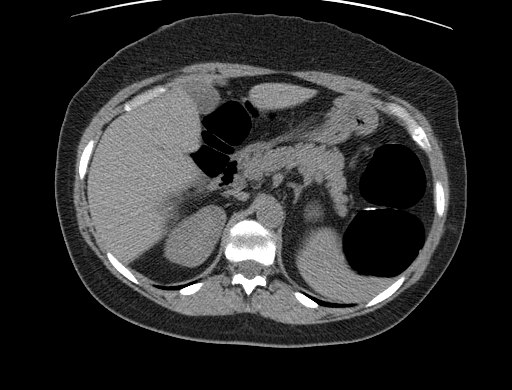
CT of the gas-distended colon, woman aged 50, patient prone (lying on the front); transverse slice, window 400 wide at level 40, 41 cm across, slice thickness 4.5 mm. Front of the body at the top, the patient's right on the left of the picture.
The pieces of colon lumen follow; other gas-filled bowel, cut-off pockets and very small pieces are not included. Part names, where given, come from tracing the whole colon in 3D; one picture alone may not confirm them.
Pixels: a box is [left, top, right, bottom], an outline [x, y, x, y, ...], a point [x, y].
Level: about 15 cm above the iliac crests. The open lumen of the colon shows in 5 places.
1. Hepatic flexure, on the patient's right: outline [205, 147, 226, 156, 225, 162, 221, 169, 214, 174, 208, 173, 194, 156]; 1.7 cm wide; filled with gas.
2. Transverse colon running into the hepatic flexure, on the patient's right: [203, 132, 230, 151]; 0.8 cm wide; gas-filled, no fluid.
3. Transverse colon near the hepatic flexure, near the midline: [205, 103, 249, 144]; 2.7 cm wide; filled with gas.
4. Descending colon near the left colic (splenic) flexure, on the patient's left: [346, 211, 422, 275]; 5.0 cm wide; filled with gas.
5. Transverse colon near the left colic (splenic) flexure, on the patient's left: [364, 146, 424, 206]; 4.4 cm wide; no fluid.
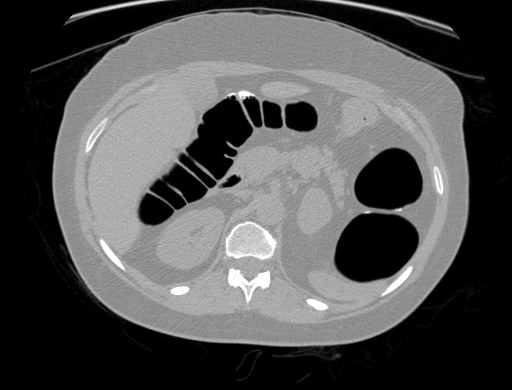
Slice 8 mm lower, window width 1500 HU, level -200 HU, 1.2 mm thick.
8 separate pieces of colon lumen.
1. Hepatic flexure, on the patient's right: [140, 194, 172, 224]; 2.0 cm wide; gas-filled, no fluid.
2. Hepatic flexure, on the patient's right: outline [177, 165, 206, 188, 201, 197, 188, 201, 177, 187, 166, 181, 166, 185, 179, 195, 185, 203, 179, 208, 175, 208, 150, 188, 158, 180, 163, 181, 164, 176, 168, 176]; 1.6 cm wide; gas-filled, no fluid.
3. Hepatic flexure, on the patient's right: outline [181, 155, 184, 155, 189, 158, 201, 171, 211, 178, 215, 183, 209, 187, 180, 160]; 0.6 cm wide; gas-filled, no fluid.
4. Transverse colon running into the hepatic flexure, near the midline: outline [236, 91, 253, 94, 258, 103, 261, 125, 254, 124, 245, 104, 239, 100, 251, 132, 238, 146, 225, 141, 236, 153, 223, 153, 232, 162, 224, 174, 216, 178, 186, 149, 199, 137, 198, 128, 204, 124, 204, 114, 225, 100, 229, 93]; 3.0 cm wide; fluid fills about 5%, tagged (460 HU), up to 10 mm deep, fluid at [227, 91, 253, 102].
5. Transverse colon, near the midline: [263, 101, 281, 127]; 1.3 cm wide; no fluid.
6. Transverse colon, on the patient's left: [285, 102, 316, 130]; 2.2 cm wide; no fluid.
7. Descending colon, on the patient's left: [335, 214, 417, 281]; 5.1 cm wide; gas only.
8. Transverse colon, on the patient's left: [355, 149, 421, 208]; 4.4 cm wide; gas only.
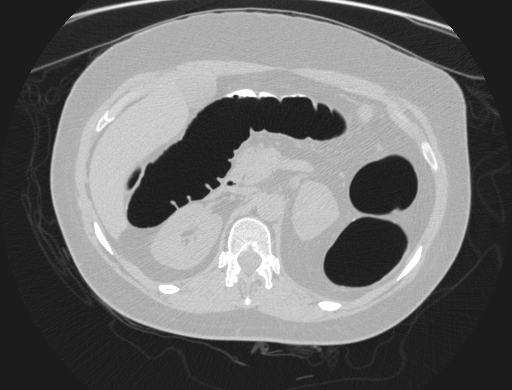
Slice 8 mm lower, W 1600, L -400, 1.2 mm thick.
The open lumen of the colon shows in 4 places.
1. Transverse colon running into the hepatic flexure, across the midline: outline [244, 89, 270, 93, 280, 103, 289, 95, 301, 94, 315, 111, 319, 104, 331, 114, 334, 111, 343, 120, 344, 128, 337, 135, 317, 139, 308, 135, 298, 138, 264, 127, 254, 130, 250, 126, 246, 139, 227, 159, 230, 166, 225, 174, 215, 177, 217, 186, 212, 188, 205, 182, 209, 190, 205, 195, 192, 199, 187, 194, 187, 202, 180, 206, 171, 199, 169, 203, 175, 209, 155, 225, 132, 224, 128, 219, 129, 204, 147, 166, 181, 141, 206, 107, 226, 94]; 4.0 cm wide; a little fluid, tagged (710 HU), up to 9 mm deep, fluid at [224, 89, 274, 99].
2. Hepatic flexure, on the patient's right: [129, 172, 139, 187]; 0.4 cm wide; no fluid.
3. Descending colon, on the patient's left: [324, 218, 406, 286]; 4.8 cm wide; gas only.
4. Transverse colon, on the patient's left: [350, 156, 416, 213]; 4.0 cm wide; no fluid.